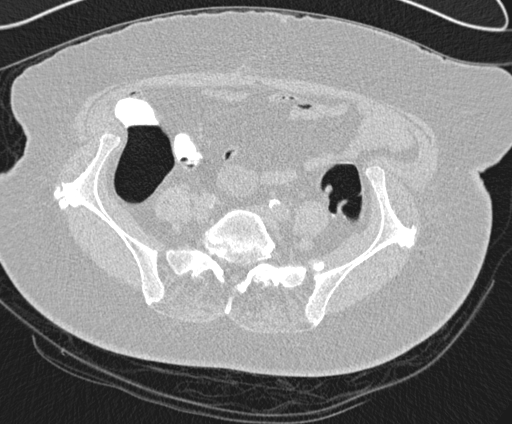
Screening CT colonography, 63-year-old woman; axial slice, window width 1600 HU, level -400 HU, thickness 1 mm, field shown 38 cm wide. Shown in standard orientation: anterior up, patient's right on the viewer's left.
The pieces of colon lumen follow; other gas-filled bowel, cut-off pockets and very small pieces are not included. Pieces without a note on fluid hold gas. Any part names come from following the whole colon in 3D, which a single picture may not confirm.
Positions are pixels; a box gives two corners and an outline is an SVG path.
The fluid lies against the anterior wall of the bowel, so the patient is prone (lying on the front).
Level: about 3 cm below the top of the iliac crests. The open lumen of the colon shows in 2 places.
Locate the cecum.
On the patient's right, x1=115 y1=98 x2=173 y2=201, 3.6 cm wide, 20% of it is fluid, tagged bright, near 1020 HU, up to 23 mm deep, fluid at x1=126 y1=98 x2=158 y2=128.
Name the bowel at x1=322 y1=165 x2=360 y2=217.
Junction of the sigmoid and descending colon, 2.1 cm wide.
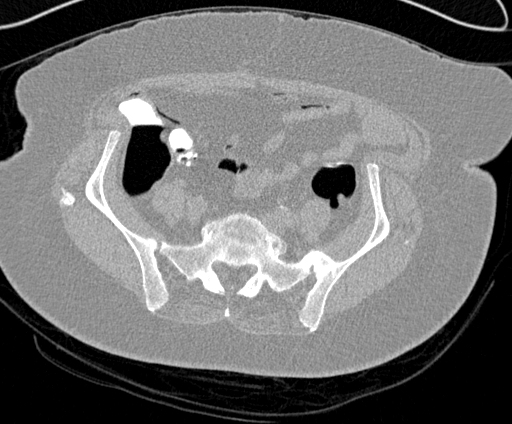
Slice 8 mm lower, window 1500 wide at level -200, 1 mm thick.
The open lumen of the colon shows in 2 places.
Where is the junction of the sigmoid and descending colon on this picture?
On the patient's left, x1=312 y1=165 x2=354 y2=207, 2.1 cm wide.
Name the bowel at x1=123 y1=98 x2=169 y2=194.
Cecum, 3.1 cm wide, fluid fills about 20%, tagged bright, near 1000 HU, up to 22 mm deep, fluid at x1=131 y1=98 x2=163 y2=127.
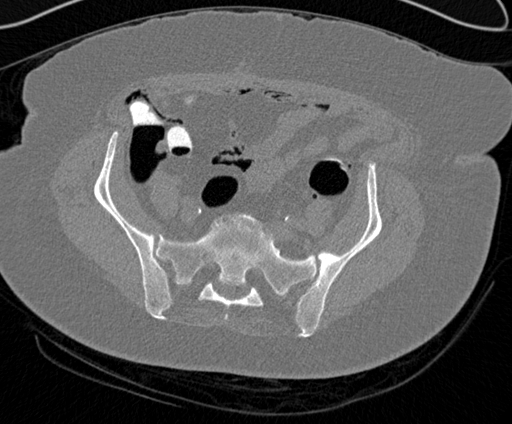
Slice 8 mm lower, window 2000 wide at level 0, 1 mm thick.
3 separate pieces of colon lumen.
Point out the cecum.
On the patient's right, x1=130 y1=101 x2=165 y2=181, 2.2 cm wide, 30% of it is fluid, contrast-tagged, about 1020 HU, up to 21 mm deep, fluid at x1=133 y1=101 x2=164 y2=128.
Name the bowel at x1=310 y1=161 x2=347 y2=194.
Junction of the sigmoid and descending colon, 2.4 cm wide, gas, with bright residue at its wall.
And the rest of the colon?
Sigmoid colon, on the patient's right, x1=202 y1=177 x2=237 y2=206, 1.9 cm wide.